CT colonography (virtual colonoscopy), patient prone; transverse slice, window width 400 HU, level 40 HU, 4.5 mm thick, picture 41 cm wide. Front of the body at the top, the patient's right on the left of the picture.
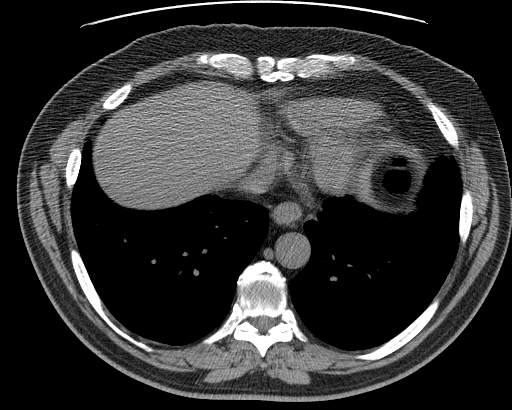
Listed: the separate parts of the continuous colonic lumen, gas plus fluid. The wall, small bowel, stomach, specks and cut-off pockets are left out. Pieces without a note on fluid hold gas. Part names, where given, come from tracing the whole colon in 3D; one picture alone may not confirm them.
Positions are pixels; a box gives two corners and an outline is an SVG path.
The slice lies about 28 cm above the iliac crests. Colon lumen: one piece.
Splenic flexure, on the patient's left, at x1=391 y1=172 x2=406 y2=189: 0.9 cm wide.